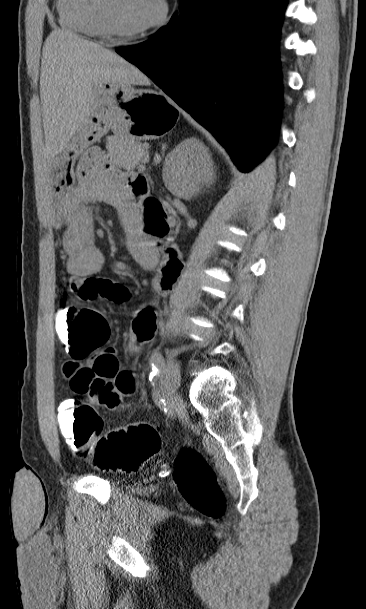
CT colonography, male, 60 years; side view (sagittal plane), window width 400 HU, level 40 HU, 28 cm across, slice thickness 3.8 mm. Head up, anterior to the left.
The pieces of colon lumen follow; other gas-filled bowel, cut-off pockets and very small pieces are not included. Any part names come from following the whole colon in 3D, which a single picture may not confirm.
In pixels: boxes by their left, top, right and bottom edges, outlines as x,y pairs in turn, points as (x, y).
Patient prone (face down): fluid settles along the anterior wall.
The plane lies 3 cm left of the midline. The open lumen of the colon shows in 4 places.
1. Colonic loop: (l=56, t=309, r=108, b=357); 2.6 cm wide; 25% of it is fluid, tagged bright, near 1070 HU, up to 13 mm deep, fluid at (l=56, t=309, r=72, b=352).
2. Colonic loop: (l=58, t=407, r=102, b=445); 2.3 cm wide; 45% of it is fluid, tagged bright, near 1010 HU, up to 14 mm deep, fluid at (l=58, t=407, r=76, b=445).
3. Colonic loop: outline (141,425,148,426,157,435,159,447,148,457,137,462,137,468,131,467,127,470,122,464,116,465,114,468,102,467,95,461,98,443,102,439,108,442,111,434,118,437,121,432,125,437,131,427,137,433); 2.2 cm wide; filled with gas.
4. Rectum: outline (185,454,197,456,210,471,223,499,223,507,218,515,210,515,197,508,186,499,181,491,176,473,179,459); 2.6 cm wide; filled with gas.